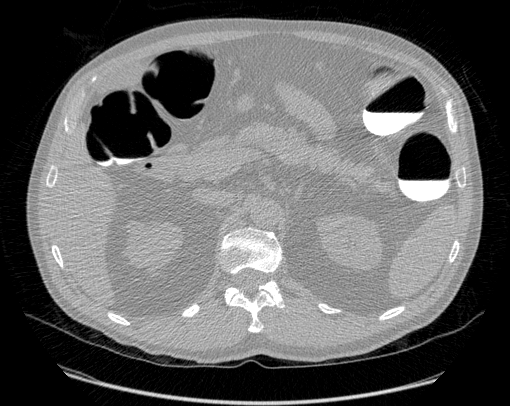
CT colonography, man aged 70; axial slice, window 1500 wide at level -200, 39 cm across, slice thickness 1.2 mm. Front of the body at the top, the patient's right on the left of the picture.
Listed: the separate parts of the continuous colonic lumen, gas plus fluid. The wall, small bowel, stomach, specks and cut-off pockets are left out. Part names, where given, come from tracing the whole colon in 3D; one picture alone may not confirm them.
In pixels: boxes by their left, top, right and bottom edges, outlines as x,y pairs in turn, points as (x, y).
The fluid lies against the posterior wall of the bowel, so the patient is supine (lying on the back).
Level: about 12 cm above the iliac crests. 4 separate pieces of colon lumen.
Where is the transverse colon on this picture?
On the patient's right, (l=143, t=51, r=213, b=118), 3.8 cm wide, gas only; on the patient's left, (l=365, t=77, r=424, b=134), 3.0 cm wide, fluid fills about 45%, tagged bright, near 1420 HU, up to 20 mm deep, fluid at (l=365, t=109, r=421, b=134).
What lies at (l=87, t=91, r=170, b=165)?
Hepatic flexure running into the ascending colon, 4.2 cm wide, fluid fills about 5%, tagged (560 HU), up to 8 mm deep, fluid at (l=97, t=156, r=146, b=165).
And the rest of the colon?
Descending colon, on the patient's left, (l=398, t=133, r=450, b=199), 3.8 cm wide, 30% of it is fluid, tagged (1080 HU), up to 18 mm deep, fluid at (l=399, t=177, r=449, b=199).